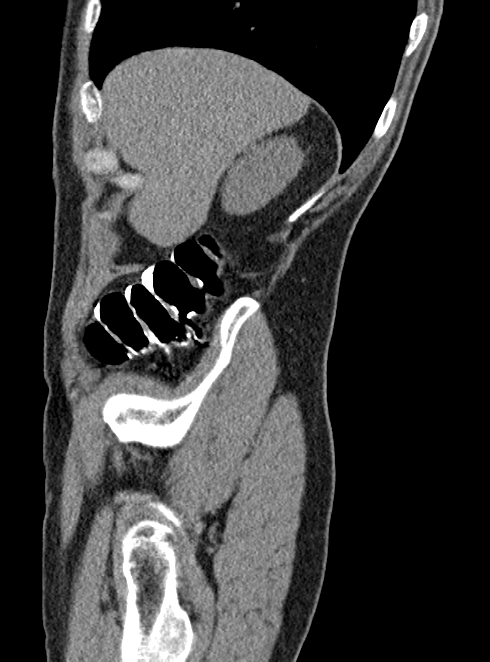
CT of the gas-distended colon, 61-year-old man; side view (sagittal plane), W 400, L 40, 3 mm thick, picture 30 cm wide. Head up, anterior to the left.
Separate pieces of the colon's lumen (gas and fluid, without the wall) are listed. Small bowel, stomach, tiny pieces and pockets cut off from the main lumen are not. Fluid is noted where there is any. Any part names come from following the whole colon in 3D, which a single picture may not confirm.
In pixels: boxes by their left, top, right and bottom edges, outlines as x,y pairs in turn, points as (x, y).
Position: prone, as the fluid layers on the front side.
The plane lies 11 cm right of the midline. The open lumen of the colon shows in 5 places.
1. Cecum-ascending junction: outline (95,324,99,325,103,331,107,333,112,341,121,348,125,357,121,357,117,361,106,361,102,357,97,356,92,351,87,342,87,337,88,330,91,329); 1.3 cm wide.
2. Ascending colon near the cecum: outline (116,294,124,300,131,316,138,324,146,340,145,344,142,344,137,349,128,344,118,332,110,328,101,318,103,300,108,296,115,296); 1.6 cm wide; gas-filled; some tagged residue lies along the wall.
3. Ascending colon: outline (135,286,143,287,148,295,161,305,168,318,179,325,181,329,178,334,160,339,151,325,138,313,135,305,132,303,132,291); 1.3 cm wide; gas-filled; some tagged residue lies along the wall.
4. Ascending colon: outline (161,262,169,262,176,267,183,274,188,285,202,294,202,299,197,308,186,312,184,317,186,321,181,318,181,310,177,304,168,301,155,290,149,290,143,283,144,272,154,264); 1.9 cm wide; 15% of it is fluid, contrast-tagged, about 1630 HU, up to 10 mm deep, fluid at (l=142, t=264, r=157, b=290).
5. Ascending colon: outline (185,243,196,244,203,255,211,262,213,283,210,288,207,288,205,281,201,276,195,275,191,271,186,270,185,267,176,260,176,249); 1.4 cm wide.